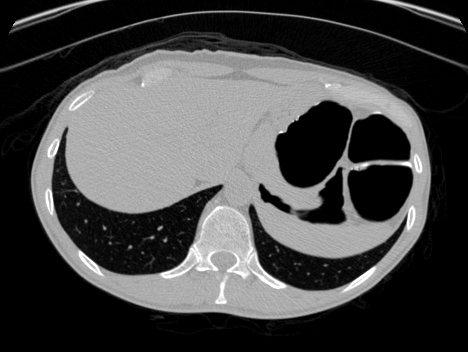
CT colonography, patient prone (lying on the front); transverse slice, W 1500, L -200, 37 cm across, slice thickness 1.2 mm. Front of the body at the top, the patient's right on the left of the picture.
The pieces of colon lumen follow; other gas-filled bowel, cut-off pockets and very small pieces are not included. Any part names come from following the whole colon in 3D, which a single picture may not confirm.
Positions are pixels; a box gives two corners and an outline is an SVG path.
Level: about 17 cm above the iliac crests. 3 separate pieces of colon lumen.
1. Transverse colon, on the patient's left: x1=275 y1=101 x2=351 y2=186; 4.6 cm wide; filled with gas.
2. Splenic flexure, on the patient's left: x1=348 y1=115 x2=409 y2=162; 3.3 cm wide; gas only.
3. Splenic flexure, on the patient's left: x1=348 y1=165 x2=412 y2=220; 4.1 cm wide; gas, with bright residue at its wall.